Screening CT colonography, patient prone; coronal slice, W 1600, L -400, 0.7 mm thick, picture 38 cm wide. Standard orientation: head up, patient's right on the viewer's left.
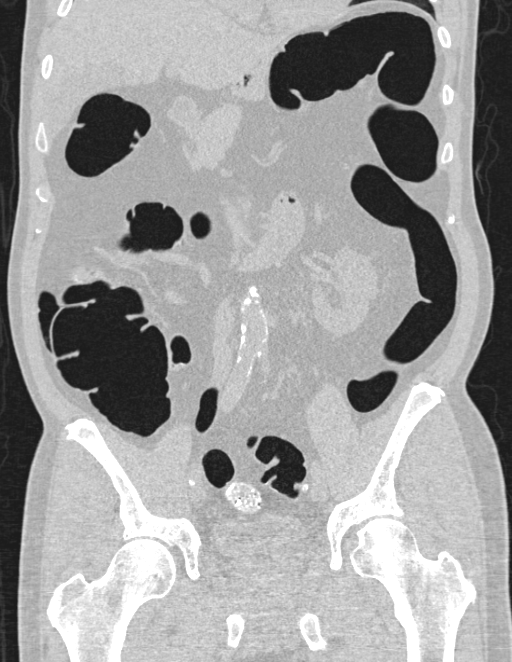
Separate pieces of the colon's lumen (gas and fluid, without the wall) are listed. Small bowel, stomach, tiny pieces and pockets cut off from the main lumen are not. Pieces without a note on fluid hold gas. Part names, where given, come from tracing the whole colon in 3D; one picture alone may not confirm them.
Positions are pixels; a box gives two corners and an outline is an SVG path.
11 separate pieces of colon lumen.
Colon, on the patient's right, at x1=53 y1=281 x2=169 y2=436: 5.4 cm wide. Colon, on the patient's right, at x1=66 y1=94 x2=149 y2=176: 3.7 cm wide. Colon, on the patient's right, at x1=122 y1=203 x2=182 y2=250: 3.1 cm wide. Colon, on the patient's right, at x1=191 y1=213 x2=208 y2=237: 1.3 cm wide. Colon, near the midline, at x1=203 y1=450 x2=233 y2=486: 2.0 cm wide. Colon, near the midline, at x1=225 y1=483 x2=260 y2=511: 1.9 cm wide, filled with fluid, tagged (290 HU). Colon, on the patient's left, at outline M265 437L279 438L290 443L300 452L303 459L301 465L305 472L300 481H294L292 484L296 495L290 496L273 486L272 483L277 478L276 473L272 474L265 482L262 481L265 472L280 462V458L275 454L267 463L257 457L256 451Z: 1.9 cm wide. Colon, on the patient's left, at x1=270 y1=12 x2=434 y2=108: 4.5 cm wide. Colon, on the patient's left, at outline M384 372H393L396 374L394 384L386 397L375 408L368 411H359L354 408L348 397L347 389L350 382L368 381Z: 2.2 cm wide. Colon, on the patient's left, at outline M365 165L383 170L416 206L429 213L439 226L455 268L450 318L422 352L408 361L387 357L385 346L415 304L432 301L420 292L408 230L376 218L354 195L353 177Z: 3.0 cm wide. Colon, on the patient's left, at x1=369 y1=106 x2=437 y2=181: 4.3 cm wide.